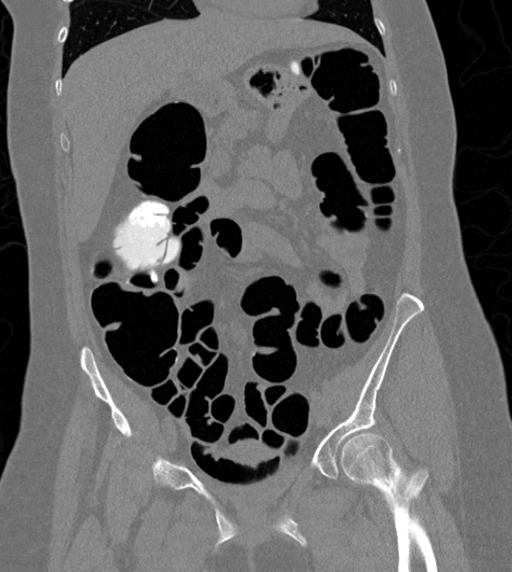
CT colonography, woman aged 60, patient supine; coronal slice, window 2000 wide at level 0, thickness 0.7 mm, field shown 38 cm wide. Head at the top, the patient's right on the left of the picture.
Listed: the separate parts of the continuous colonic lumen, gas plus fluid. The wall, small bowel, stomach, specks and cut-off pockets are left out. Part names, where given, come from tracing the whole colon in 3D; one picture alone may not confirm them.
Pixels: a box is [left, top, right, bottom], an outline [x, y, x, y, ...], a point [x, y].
The open lumen of the colon shows in 15 places.
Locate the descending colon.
On the patient's left, [338, 111, 394, 182], 2.9 cm wide, no fluid; on the patient's left, [372, 186, 393, 203], 1.2 cm wide, gas-filled, no fluid; on the patient's left, [375, 206, 390, 214], 0.7 cm wide, no fluid; on the patient's left, [377, 219, 389, 228], 0.6 cm wide, no fluid.
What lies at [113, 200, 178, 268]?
Transverse colon, 3.6 cm wide, filled with fluid, tagged (810 HU).
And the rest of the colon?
Cecum, on the patient's right, [92, 282, 177, 386], 4.1 cm wide, gas only.
Upper cecum or lowest ascending colon, on the patient's right, [95, 262, 110, 276], 1.0 cm wide, no fluid.
Hepatic flexure running into the ascending colon, on the patient's right, [128, 102, 205, 200], 4.7 cm wide, gas-filled, no fluid.
Cecum, on the patient's right, [131, 275, 153, 287], 0.9 cm wide, filled with gas.
Sigmoid colon, near the midline, outline [268, 277, 278, 277, 290, 285, 298, 305, 293, 313, 293, 322, 285, 330, 295, 354, 294, 370, 281, 381, 262, 377, 253, 365, 256, 353, 267, 355, 279, 349, 255, 343, 253, 329, 258, 320, 279, 316, 280, 309, 272, 306, 259, 314, 250, 315, 241, 305, 247, 288], 2.3 cm wide, gas only.
Sigmoid colon, near the midline, [272, 394, 308, 435], 2.5 cm wide, gas-filled, no fluid.
Splenic flexure, on the patient's left, [302, 58, 312, 75], 0.7 cm wide, filled with gas.
Splenic flexure, on the patient's left, [311, 48, 378, 112], 3.2 cm wide, gas only.
Transverse colon, on the patient's left, outline [325, 153, 334, 153, 340, 158, 349, 172, 354, 188, 365, 201, 365, 205, 356, 206, 364, 218, 357, 230, 348, 230, 337, 225, 335, 223, 338, 218, 334, 213, 326, 216, 321, 210, 320, 204, 324, 202, 326, 194, 318, 188, 318, 178, 313, 175, 312, 165, 318, 156], 2.4 cm wide, no fluid.
Sigmoid-descending junction, on the patient's left, outline [366, 294, 375, 295, 380, 299, 383, 309, 382, 316, 380, 319, 375, 316, 373, 318, 375, 324, 374, 328, 366, 339, 359, 342, 354, 339, 349, 332, 346, 313, 352, 303, 356, 303, 360, 311, 366, 309, 367, 305, 361, 301, 362, 296], 1.9 cm wide, no fluid.